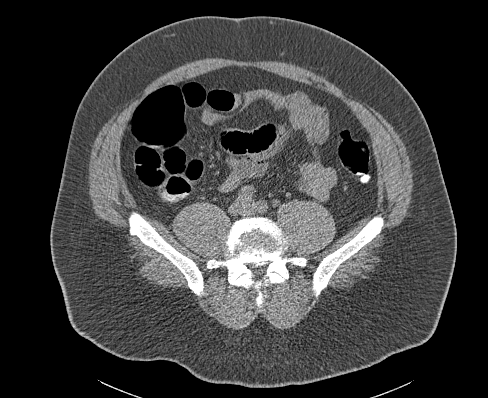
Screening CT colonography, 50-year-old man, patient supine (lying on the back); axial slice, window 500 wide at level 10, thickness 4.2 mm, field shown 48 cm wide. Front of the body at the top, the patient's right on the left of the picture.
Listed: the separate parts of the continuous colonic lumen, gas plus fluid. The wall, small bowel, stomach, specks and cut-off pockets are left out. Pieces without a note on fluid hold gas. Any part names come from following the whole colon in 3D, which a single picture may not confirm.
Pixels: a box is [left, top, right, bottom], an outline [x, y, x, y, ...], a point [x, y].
Height: about 2 cm below the iliac crests. Colon lumen: 2 pieces.
Cecum, on the patient's right, at [132, 86, 183, 143]: 4.3 cm wide. Sigmoid-descending junction, on the patient's left, at outline [345, 131, 348, 132, 349, 141, 357, 143, 357, 147, 367, 157, 365, 165, 363, 167, 364, 169, 362, 171, 357, 170, 356, 169, 358, 166, 355, 164, 345, 163, 345, 150, 340, 153, 341, 145, 344, 142, 344, 138, 341, 134]: 1.6 cm wide.